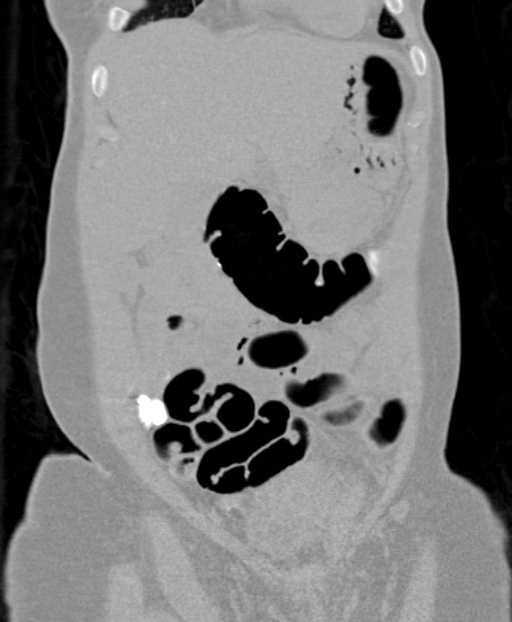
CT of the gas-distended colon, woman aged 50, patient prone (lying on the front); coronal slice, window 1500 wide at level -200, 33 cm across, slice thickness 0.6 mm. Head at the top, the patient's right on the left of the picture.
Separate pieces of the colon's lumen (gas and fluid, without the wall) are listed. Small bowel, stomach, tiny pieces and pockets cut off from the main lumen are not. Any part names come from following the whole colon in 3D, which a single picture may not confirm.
Positions are pixels; a box gives two corners and an outline is an SVG path.
Colon lumen: 3 pieces.
| Part | Side | Place | Width | Content |
| --- | --- | --- | --- | --- |
| cecum | on the patient's right | x1=138 y1=397 x2=166 y2=422 | 1.4 cm | filled with fluid, contrast-tagged, about 1670 HU |
| transverse colon | near the midline | outline M229 188L239 192L250 189L260 195L266 205L261 213L270 211L280 226L277 235L284 236L274 249L281 250L287 240L300 245L306 253L301 263L306 265L312 259L317 264L315 287L325 284L323 267L328 261L335 262L345 275L342 262L350 254L362 257L369 281L329 314L308 323L301 317L296 322H285L255 305L213 253L211 245L222 231L215 229L206 236L211 211Z | 4.0 cm | gas only |
| left colic (splenic) flexure running into the transverse colon | on the patient's left | x1=364 y1=57 x2=400 y2=134 | 2.0 cm | gas-filled, no fluid |